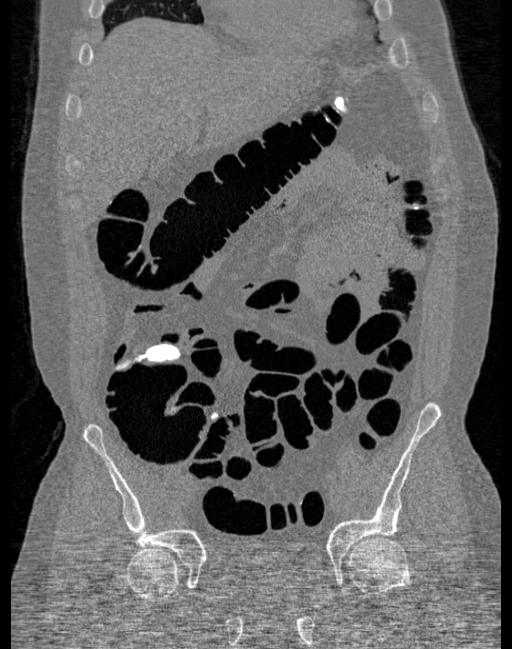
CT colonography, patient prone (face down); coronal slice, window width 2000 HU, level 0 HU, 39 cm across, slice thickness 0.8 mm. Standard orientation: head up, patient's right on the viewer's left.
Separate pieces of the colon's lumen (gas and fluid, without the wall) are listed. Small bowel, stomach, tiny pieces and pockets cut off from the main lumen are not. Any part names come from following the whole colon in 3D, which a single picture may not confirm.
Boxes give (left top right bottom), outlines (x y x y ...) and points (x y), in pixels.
Colon lumen: 12 pieces.
Colonic loop, across the midline, at outline (310 113 321 113 333 126 330 143 323 145 311 132 320 148 316 156 307 163 298 160 296 173 289 168 291 177 284 174 276 192 264 187 267 200 256 209 251 204 252 212 244 211 248 217 235 231 226 228 222 246 203 254 186 278 152 289 107 270 97 240 102 220 142 225 123 267 142 253 136 276 147 264 155 274 154 260 161 257 152 255 151 238 168 222 169 205 178 199 197 202 185 194 196 176 210 172 222 184 214 169 223 156 233 155 245 168 238 154 246 143 258 141 265 149 266 130 278 123 300 125): 4.0 cm wide, almost all gas. Colonic loop, on the patient's right, at outline (160 343 174 346 179 355 171 360 137 362 152 369 181 366 186 372 183 384 165 401 163 415 173 416 184 407 197 407 205 420 196 435 197 443 187 456 175 462 165 460 163 464 129 448 110 417 117 407 108 407 106 403 107 396 116 393 108 390 112 375 136 364 119 368 122 363): 3.9 cm wide, fluid fills about 10%, contrast-tagged, about 2700 HU, fluid at (125 343 179 362). Colonic loop, on the patient's right, at (107 190 148 220): 2.0 cm wide, filled with gas. Colonic loop, near the midline, at (203 487 266 534): 2.5 cm wide, gas-filled, no fluid. Colonic loop, near the midline, at (271 505 285 528): 1.1 cm wide, gas-filled, no fluid. Colonic loop, on the patient's left, at (288 505 296 522): 0.4 cm wide, gas-filled, no fluid. Colonic loop, on the patient's left, at (302 492 323 525): 1.6 cm wide, no fluid. Colonic loop, on the patient's left, at (322 106 340 123): 0.6 cm wide, gas-filled; some tagged residue lies along the wall. Colonic loop, on the patient's left, at (360 433 374 448): 0.9 cm wide, no fluid. Colonic loop, on the patient's left, at (367 399 399 434): 2.1 cm wide, filled with gas. Colonic loop, on the patient's left, at (405 181 425 203): 1.0 cm wide, gas-filled, no fluid. Colonic loop, on the patient's left, at (405 210 431 234): 1.5 cm wide, filled with gas.